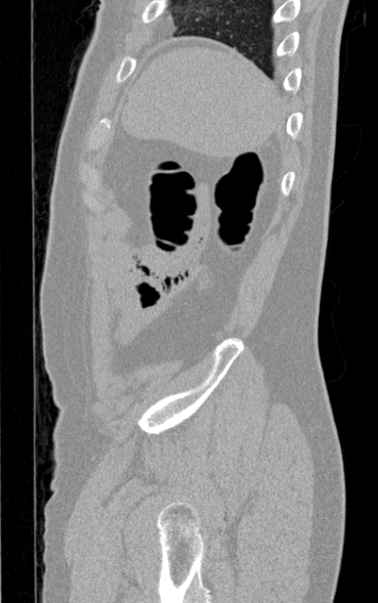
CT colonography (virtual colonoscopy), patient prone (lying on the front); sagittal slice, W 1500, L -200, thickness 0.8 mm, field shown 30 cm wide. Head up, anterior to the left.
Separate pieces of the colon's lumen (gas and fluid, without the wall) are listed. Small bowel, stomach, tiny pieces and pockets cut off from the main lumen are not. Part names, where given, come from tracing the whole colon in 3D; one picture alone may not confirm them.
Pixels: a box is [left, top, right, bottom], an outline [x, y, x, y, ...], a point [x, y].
The plane lies 12 cm left of the midline. 4 separate pieces of colon lumen.
Transverse colon at [150, 172, 195, 244]: 3.1 cm wide, filled with gas. Transverse colon at [157, 241, 173, 250]: 0.4 cm wide, gas-filled, no fluid. Transverse colon at [160, 162, 178, 169]: 0.6 cm wide, gas-filled, no fluid. Descending colon at [215, 153, 262, 244]: 3.1 cm wide, gas only.